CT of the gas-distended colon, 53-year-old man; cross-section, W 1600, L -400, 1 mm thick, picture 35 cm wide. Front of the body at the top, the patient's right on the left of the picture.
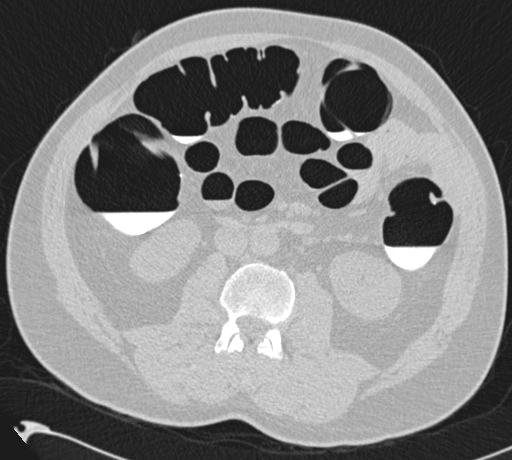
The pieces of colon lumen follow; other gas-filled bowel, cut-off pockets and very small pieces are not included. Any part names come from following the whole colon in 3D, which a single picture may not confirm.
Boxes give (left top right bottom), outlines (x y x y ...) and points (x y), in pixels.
Patient supine (face up): fluid settles along the back wall.
Level: about 6 cm above the top of the iliac crests. 4 separate pieces of colon lumen.
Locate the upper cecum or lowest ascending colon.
On the patient's right, (75 114 179 234), 5.4 cm wide, fluid fills about 15%, contrast-tagged, about 660 HU, up to 17 mm deep, fluid at (98 210 174 234).
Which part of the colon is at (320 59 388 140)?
Transverse colon, 4.1 cm wide, about 5% fluid, tagged (680 HU), up to 9 mm deep, fluid at (329 128 361 140).
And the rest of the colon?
Transverse colon, on the patient's right, outline (271 46 290 50 298 59 291 92 280 89 279 97 268 107 260 103 256 108 249 106 242 94 241 107 220 124 212 125 211 112 206 110 206 129 196 140 175 139 159 119 135 104 137 88 150 76 174 66 185 75 181 64 184 59 204 59 215 88 217 81 211 63 214 56 221 55 227 62 228 51 252 48 260 61), 3.7 cm wide, under 5% fluid, tagged bright, near 770 HU, up to 6 mm deep, fluid at (173 134 199 142).
Descending colon, on the patient's left, (383 178 451 269), 3.6 cm wide, about 20% fluid, contrast-tagged, about 650 HU, up to 17 mm deep, fluid at (385 245 436 269).